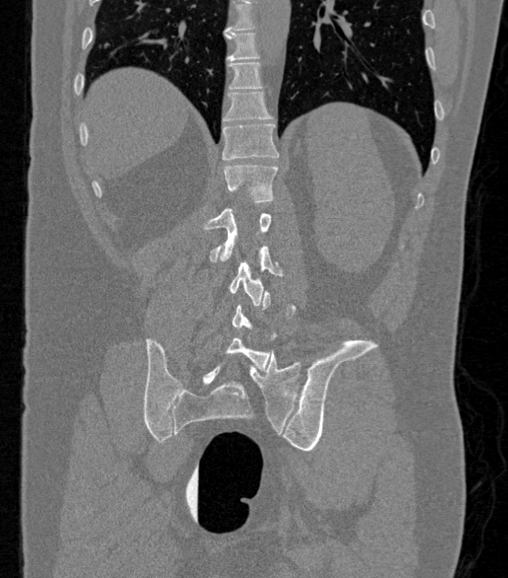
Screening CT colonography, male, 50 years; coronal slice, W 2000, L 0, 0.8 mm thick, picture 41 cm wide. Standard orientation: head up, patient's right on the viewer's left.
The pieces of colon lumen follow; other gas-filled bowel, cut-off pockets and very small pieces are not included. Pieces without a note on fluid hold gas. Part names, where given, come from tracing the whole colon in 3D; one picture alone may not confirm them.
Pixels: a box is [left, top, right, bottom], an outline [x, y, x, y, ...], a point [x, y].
Patient in right lateral decubitus (on the right side): fluid settles along the right wall.
Colon lumen: one piece.
Rectum near the sigmoid colon, near the midline, at [187, 432, 262, 533]: 5.0 cm wide, 10% of it is fluid, tagged bright, near 860 HU, up to 10 mm deep, fluid at [187, 470, 198, 520].